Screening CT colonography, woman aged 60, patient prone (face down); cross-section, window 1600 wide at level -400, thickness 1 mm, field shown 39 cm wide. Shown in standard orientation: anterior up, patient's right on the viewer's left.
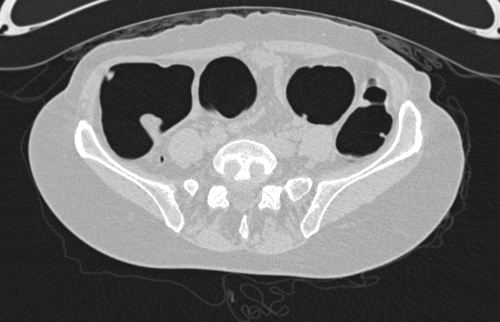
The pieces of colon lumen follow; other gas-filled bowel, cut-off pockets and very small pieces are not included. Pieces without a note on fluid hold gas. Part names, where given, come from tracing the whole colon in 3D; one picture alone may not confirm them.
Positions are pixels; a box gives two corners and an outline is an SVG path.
The slice lies about 3 cm below the iliac crests. The open lumen of the colon shows in 5 places.
1. Cecum, on the patient's right: x1=100 y1=63 x2=193 y2=158; 4.0 cm wide.
2. Transverse colon, near the midline: x1=199 y1=57 x2=255 y2=117; 4.0 cm wide.
3. Transverse colon, on the patient's left: x1=287 y1=66 x2=353 y2=124; 4.2 cm wide.
4. Junction of the sigmoid and descending colon, on the patient's left: x1=336 y1=105 x2=391 y2=155; 3.0 cm wide.
5. Junction of the sigmoid and descending colon, on the patient's left: x1=364 y1=87 x2=385 y2=102; 1.1 cm wide.